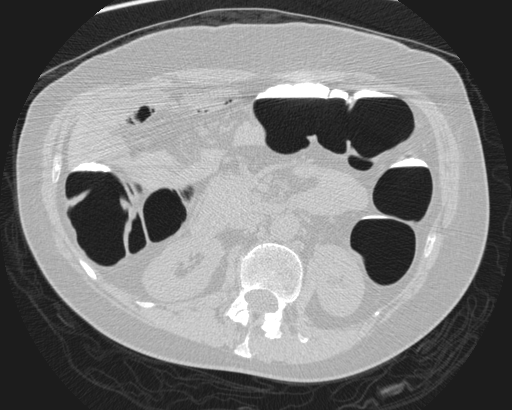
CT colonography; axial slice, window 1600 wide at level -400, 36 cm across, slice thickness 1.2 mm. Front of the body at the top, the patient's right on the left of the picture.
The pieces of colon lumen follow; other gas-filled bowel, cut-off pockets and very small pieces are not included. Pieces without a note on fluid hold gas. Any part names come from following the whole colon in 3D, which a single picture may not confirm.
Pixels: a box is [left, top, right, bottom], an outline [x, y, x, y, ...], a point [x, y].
The fluid lies against the anterior wall of the bowel, so the patient is prone.
Height: about 9 cm above the iliac crests. The open lumen of the colon shows in 7 places.
Right colic (hepatic) flexure running into the ascending colon, on the patient's right, at [66, 163, 127, 265]: 3.5 cm wide, 5% of it is fluid, tagged (1180 HU), up to 8 mm deep, fluid at [70, 163, 110, 174]. Right colic (hepatic) flexure, on the patient's right, at [129, 215, 145, 252]: 1.1 cm wide. Right colic (hepatic) flexure, on the patient's right, at [143, 189, 185, 241]: 2.8 cm wide. Transverse colon, on the patient's left, at [254, 83, 413, 157]: 4.2 cm wide, fluid fills about 15%, contrast-tagged, about 1000 HU, up to 15 mm deep, fluid at [257, 83, 393, 103]. Transverse colon, on the patient's left, at [349, 156, 371, 169]: 0.7 cm wide. Descending colon near the left colic (splenic) flexure, on the patient's left, at [351, 219, 414, 284]: 3.7 cm wide, gas-filled; some tagged residue lies along the wall. Transverse colon, on the patient's left, at [373, 159, 431, 220]: 3.7 cm wide, about 10% fluid, tagged bright, near 1100 HU, up to 7 mm deep, fluid at [391, 159, 425, 168].